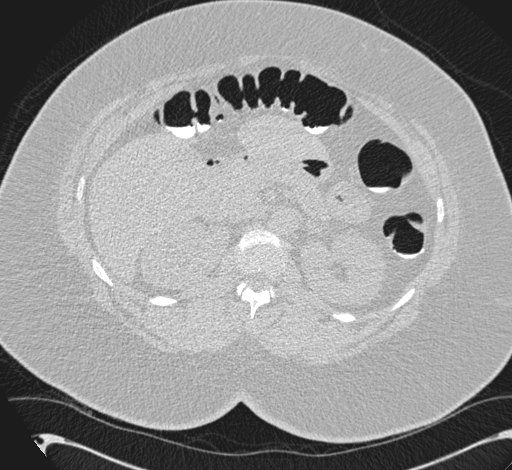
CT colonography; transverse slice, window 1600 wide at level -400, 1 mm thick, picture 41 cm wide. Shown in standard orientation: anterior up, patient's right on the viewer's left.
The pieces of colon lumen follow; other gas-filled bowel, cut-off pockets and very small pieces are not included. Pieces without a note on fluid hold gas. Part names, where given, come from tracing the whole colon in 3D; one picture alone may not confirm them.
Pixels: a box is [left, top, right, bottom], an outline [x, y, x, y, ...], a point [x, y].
Position: supine (face up), as the fluid layers on the back side.
The slice lies about 11 cm above the iliac crests. 4 separate pieces of colon lumen.
Colonic loop, on the patient's right, at [164, 91, 209, 138]: 2.4 cm wide, 25% of it is fluid, contrast-tagged, about 920 HU, up to 14 mm deep, fluid at [166, 122, 208, 138]. Colonic loop, on the patient's left, at outline [271, 67, 279, 70, 279, 81, 292, 70, 299, 73, 299, 83, 310, 75, 341, 91, 345, 102, 338, 111, 339, 123, 332, 122, 314, 133, 303, 124, 307, 111, 295, 113, 293, 100, 285, 107, 276, 95, 267, 106, 259, 96, 252, 107, 244, 96, 241, 106, 235, 108, 218, 89, 223, 78, 232, 76, 241, 92, 243, 78, 248, 75, 258, 90, 260, 73]: 2.8 cm wide, a little fluid, contrast-tagged, about 930 HU, up to 7 mm deep, fluid at [307, 125, 327, 133]. Colonic loop, on the patient's left, at [358, 140, 411, 191]: 3.5 cm wide, 5% of it is fluid, tagged bright, near 600 HU, up to 5 mm deep, fluid at [370, 186, 389, 191]. Colonic loop, on the patient's left, at outline [412, 213, 417, 214, 421, 220, 413, 220, 408, 217, 406, 220, 418, 233, 422, 234, 422, 251, 412, 258, 399, 257, 399, 252, 394, 247, 395, 245, 393, 243, 396, 228, 395, 227, 386, 235, 383, 227, 386, 221, 392, 217, 405, 217]: 2.2 cm wide, fluid fills about 10%, tagged bright, near 460 HU, up to 6 mm deep, fluid at [398, 252, 419, 258].
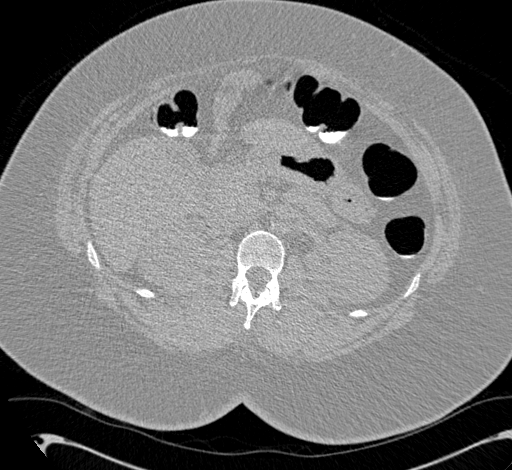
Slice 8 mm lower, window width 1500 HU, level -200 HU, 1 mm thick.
The open lumen of the colon shows in 4 places.
Colonic loop, on the patient's right, at [158, 90, 196, 136]: 1.9 cm wide, about 25% fluid, contrast-tagged, about 870 HU, up to 12 mm deep, fluid at [160, 122, 196, 136]. Colonic loop, on the patient's left, at outline [303, 76, 310, 76, 317, 82, 312, 96, 329, 88, 339, 94, 341, 102, 348, 98, 357, 103, 359, 113, 356, 120, 340, 140, 324, 142, 318, 134, 328, 125, 323, 122, 316, 129, 309, 129, 304, 122, 304, 108, 294, 99, 296, 85]: 2.5 cm wide, about 15% fluid, contrast-tagged, about 950 HU, up to 13 mm deep, fluid at [307, 125, 316, 129] and [318, 127, 348, 142]. Colonic loop, on the patient's left, at [363, 144, 416, 199]: 3.4 cm wide. Colonic loop, on the patient's left, at [385, 216, 423, 257]: 2.7 cm wide.
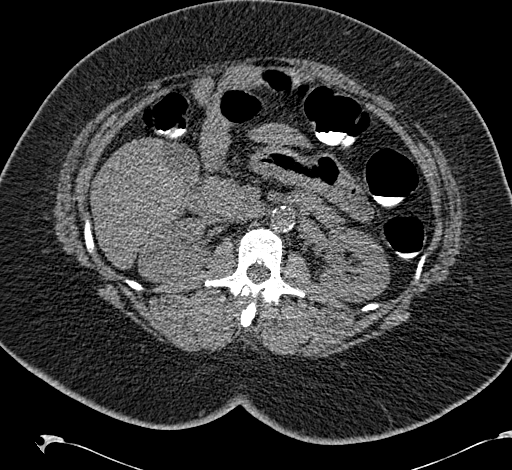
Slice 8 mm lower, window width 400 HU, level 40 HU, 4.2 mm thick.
Colon lumen: 5 pieces.
Colonic loop, on the patient's right, at [157, 95, 183, 132]: 1.6 cm wide. Colonic loop, on the patient's left, at [305, 88, 358, 144]: 2.9 cm wide, fluid fills about 20%, tagged (960 HU), up to 14 mm deep, fluid at [316, 127, 346, 143] and [344, 134, 354, 144]. Colonic loop, on the patient's left, at [357, 116, 367, 130]: 0.5 cm wide. Colonic loop, on the patient's left, at [367, 150, 415, 206]: 3.2 cm wide, 15% of it is fluid, contrast-tagged, about 830 HU, up to 10 mm deep, fluid at [374, 194, 406, 206]. Colonic loop, on the patient's left, at [386, 219, 422, 257]: 2.4 cm wide, 15% of it is fluid, tagged (490 HU), up to 9 mm deep, fluid at [397, 247, 419, 257].